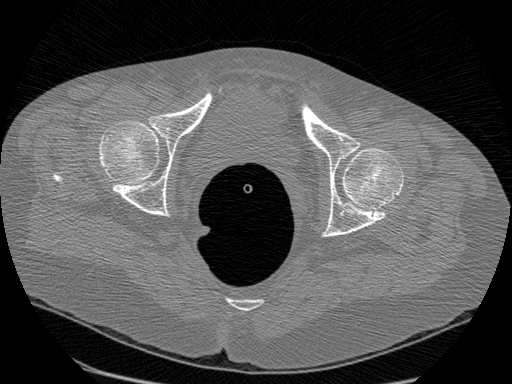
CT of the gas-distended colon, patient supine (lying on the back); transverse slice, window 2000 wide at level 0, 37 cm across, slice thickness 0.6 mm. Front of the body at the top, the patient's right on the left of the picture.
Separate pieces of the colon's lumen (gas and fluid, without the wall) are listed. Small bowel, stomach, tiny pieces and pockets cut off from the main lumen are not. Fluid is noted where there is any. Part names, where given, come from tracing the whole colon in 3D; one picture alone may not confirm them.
Boxes give (left top right bottom), outlines (x y x y ...) and points (x y), in pixels.
Level: about 13 cm below the top of the iliac crests. The open lumen of the colon shows in one place.
Rectum near the sigmoid colon, near the midline, at (198 163 293 286): 6.0 cm wide.